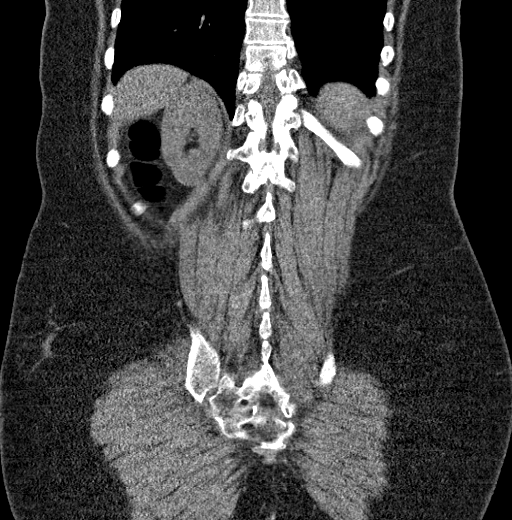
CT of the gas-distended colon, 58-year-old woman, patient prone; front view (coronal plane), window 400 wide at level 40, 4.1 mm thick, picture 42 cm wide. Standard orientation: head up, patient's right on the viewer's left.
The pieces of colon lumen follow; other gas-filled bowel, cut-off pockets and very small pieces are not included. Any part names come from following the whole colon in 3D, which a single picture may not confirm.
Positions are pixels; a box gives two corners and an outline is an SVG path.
3 separate pieces of colon lumen.
1. Colonic loop, on the patient's right: x1=132 y1=124 x2=157 y2=156; 1.6 cm wide; no fluid.
2. Colonic loop, on the patient's right: x1=137 y1=165 x2=155 y2=184; 1.2 cm wide; gas only.
3. Colonic loop, on the patient's right: x1=143 y1=187 x2=158 y2=194; 0.6 cm wide; filled with gas.